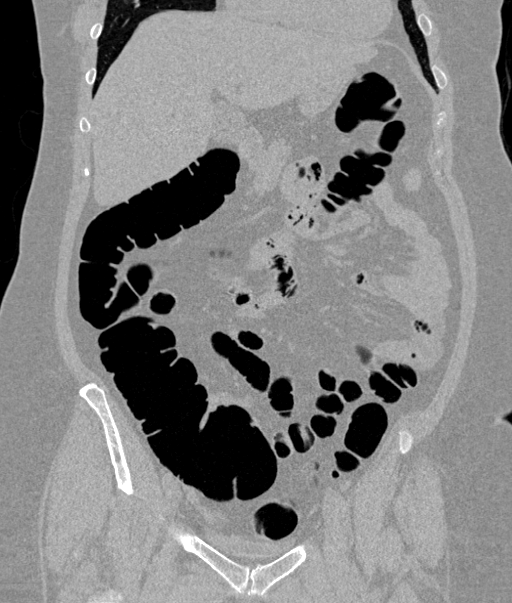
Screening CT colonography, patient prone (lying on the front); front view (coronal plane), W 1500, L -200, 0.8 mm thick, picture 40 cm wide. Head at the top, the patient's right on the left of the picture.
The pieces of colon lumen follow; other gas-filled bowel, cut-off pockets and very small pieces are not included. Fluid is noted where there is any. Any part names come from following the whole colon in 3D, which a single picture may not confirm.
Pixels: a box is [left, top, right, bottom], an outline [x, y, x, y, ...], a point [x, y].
The open lumen of the colon shows in 9 places.
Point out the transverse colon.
On the patient's right, outline [217, 148, 230, 150, 238, 159, 234, 188, 198, 222, 188, 227, 180, 223, 180, 229, 164, 239, 154, 232, 155, 241, 150, 246, 138, 246, 127, 233, 125, 237, 133, 246, 127, 251, 119, 245, 115, 248, 123, 254, 118, 263, 108, 263, 115, 269, 115, 283, 108, 289, 111, 295, 103, 307, 110, 306, 124, 283, 137, 301, 107, 326, 93, 326, 80, 308, 79, 267, 91, 261, 83, 259, 80, 253, 88, 226, 103, 212, 128, 204, 143, 190, 152, 190, 154, 184, 165, 180, 169, 184, 185, 168, 193, 176, 190, 165, 198, 167, 197, 159], 3.7 cm wide; on the patient's right, [127, 265, 151, 294], 1.6 cm wide; on the patient's left, outline [360, 152, 369, 157, 378, 153, 390, 157, 390, 161, 386, 165, 376, 163, 371, 165, 383, 171, 381, 179, 375, 184, 365, 183, 370, 191, 367, 194, 359, 195, 357, 200, 352, 197, 346, 198, 329, 189, 328, 185, 334, 180, 337, 173, 346, 177, 349, 176, 347, 172, 342, 170, 341, 160, 348, 156, 359, 160, 360, 158, 355, 153], 1.9 cm wide; left colic (splenic) flexure running into the transverse colon, on the patient's left, [380, 121, 404, 151], 1.4 cm wide.
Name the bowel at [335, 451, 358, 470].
Sigmoid colon, 1.3 cm wide.
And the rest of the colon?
Stretch from the ascending colon to the cecum, on the patient's right, outline [133, 317, 148, 318, 146, 324, 153, 330, 164, 327, 172, 333, 174, 344, 159, 350, 175, 350, 169, 367, 180, 358, 192, 363, 196, 373, 193, 384, 204, 388, 207, 402, 198, 423, 199, 432, 218, 406, 236, 405, 247, 413, 249, 425, 258, 429, 275, 458, 273, 482, 259, 495, 239, 498, 236, 475, 231, 480, 230, 499, 210, 498, 160, 461, 148, 437, 162, 429, 148, 433, 143, 430, 146, 419, 135, 417, 114, 380, 115, 373, 107, 371, 101, 359, 109, 347, 100, 346, 100, 335], 4.7 cm wide.
Sigmoid colon, near the midline, [257, 504, 296, 539], 2.3 cm wide.
Descending colon running into the left colic (splenic) flexure, on the patient's left, outline [369, 73, 379, 75, 392, 86, 394, 95, 383, 102, 379, 108, 393, 113, 384, 121, 370, 118, 358, 119, 350, 130, 341, 130, 336, 124, 338, 107, 343, 108, 341, 100, 351, 84, 361, 83, 365, 80, 363, 77], 2.8 cm wide.
Sigmoid colon, on the patient's left, [345, 403, 386, 457], 2.6 cm wide.